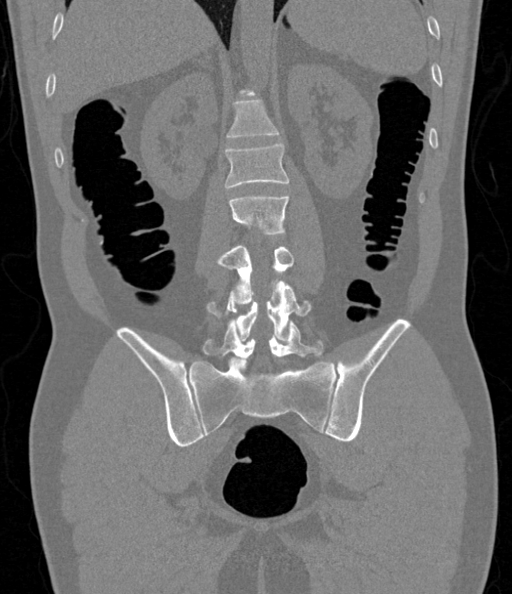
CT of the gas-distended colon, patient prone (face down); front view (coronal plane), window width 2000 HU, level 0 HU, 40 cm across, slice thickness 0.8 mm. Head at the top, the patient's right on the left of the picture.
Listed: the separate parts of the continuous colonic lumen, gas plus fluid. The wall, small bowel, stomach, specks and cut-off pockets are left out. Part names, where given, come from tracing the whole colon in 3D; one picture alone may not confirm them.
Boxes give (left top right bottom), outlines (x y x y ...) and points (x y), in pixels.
Colon lumen: 7 pieces.
| Part | Side | Place | Width | Content |
| --- | --- | --- | --- | --- |
| stretch from the hepatic flexure to the cecum | on the patient's right | outline (99 99 107 101 122 118 120 127 113 132 120 137 124 151 118 157 134 163 135 170 140 172 133 183 146 181 152 190 150 199 133 205 154 202 162 210 159 225 138 228 129 234 137 237 154 230 166 232 167 242 158 244 162 248 139 260 172 251 171 278 159 289 131 284 109 260 113 255 105 253 104 236 98 233 98 221 103 216 95 216 93 201 86 199 83 186 76 181 73 144 77 115 85 105) | 4.0 cm | gas-filled, no fluid |
| cecum | on the patient's right | (137 292 156 302) | 0.7 cm | gas only |
| rectum near the sigmoid colon | near the midline | (223 425 306 516) | 4.6 cm | filled with gas |
| descending colon | on the patient's left | outline (356 280 361 280 369 284 373 294 379 299 378 306 374 306 368 302 351 300 348 297 348 289 350 285) | 1.7 cm | gas only |
| descending colon | on the patient's left | outline (351 306 361 307 366 309 367 311 369 309 373 309 376 310 376 312 375 314 371 314 367 311 362 319 356 321 350 319 347 314 347 311) | 1.1 cm | gas only |
| descending colon near the left colic (splenic) flexure | on the patient's left | outline (397 80 413 84 429 108 423 131 417 130 422 137 414 139 422 142 421 150 414 163 407 161 413 171 405 170 409 180 400 183 406 186 405 199 395 200 405 205 402 215 393 216 401 225 390 226 400 233 389 236 396 243 383 244 394 249 368 250 377 244 365 238 373 223 362 217 369 214 366 199 373 198 367 186 378 157 378 98 381 86) | 3.7 cm | gas-filled, no fluid |
| descending colon | on the patient's left | (367 255 387 269) | 1.1 cm | gas only |